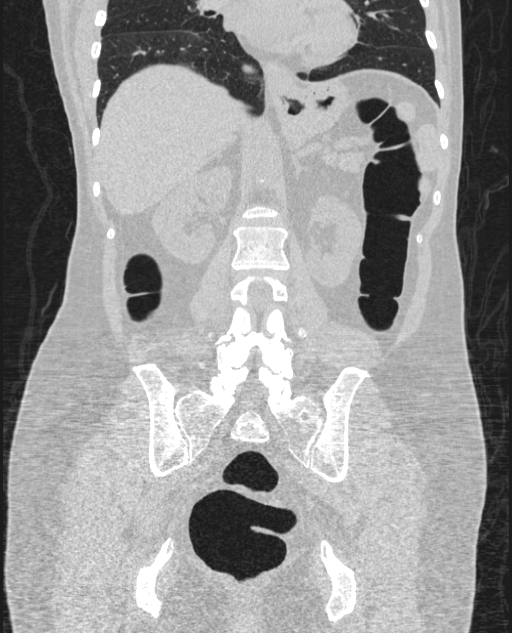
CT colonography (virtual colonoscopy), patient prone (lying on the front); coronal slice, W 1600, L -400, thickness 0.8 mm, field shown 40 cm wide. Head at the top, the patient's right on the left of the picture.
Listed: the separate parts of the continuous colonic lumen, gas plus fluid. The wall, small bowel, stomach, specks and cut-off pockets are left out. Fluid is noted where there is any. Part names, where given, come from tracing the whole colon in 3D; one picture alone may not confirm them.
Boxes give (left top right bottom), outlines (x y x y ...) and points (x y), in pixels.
Colon lumen: 6 pieces.
| Part | Side | Place | Width |
| --- | --- | --- | --- |
| ascending colon near the hepatic flexure | on the patient's right | (124 255 160 320) | 2.6 cm |
| rectum near the sigmoid colon | near the midline | (189 491 295 580) | 4.7 cm |
| sigmoid colon near the rectum | near the midline | (223 452 277 491) | 2.6 cm |
| splenic flexure | on the patient's left | (358 99 387 122) | 1.5 cm |
| descending colon | on the patient's left | (359 144 420 329) | 4.1 cm |
| descending colon running into the splenic flexure | on the patient's left | outline (390 108 393 109 396 118 403 122 406 126 406 131 409 137 407 140 399 143 380 146 384 141 375 140 375 129 372 124) | 2.1 cm |